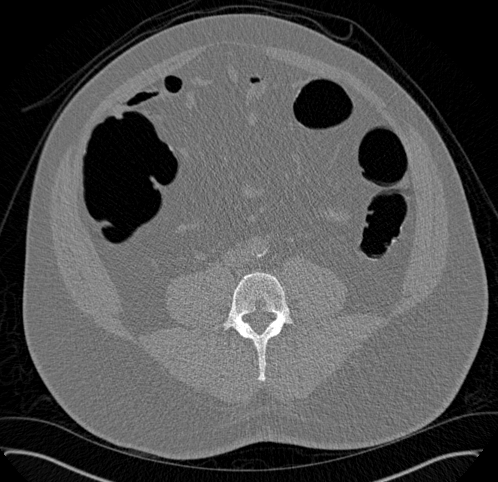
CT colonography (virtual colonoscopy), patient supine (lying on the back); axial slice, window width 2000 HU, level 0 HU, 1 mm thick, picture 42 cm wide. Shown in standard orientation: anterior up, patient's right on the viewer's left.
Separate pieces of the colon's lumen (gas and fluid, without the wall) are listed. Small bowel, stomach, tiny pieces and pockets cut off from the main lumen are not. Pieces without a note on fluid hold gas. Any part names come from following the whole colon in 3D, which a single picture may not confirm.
Positions are pixels; a box gives two corners and an outline is an SVG path.
Level: about 1 cm above the iliac crests. The open lumen of the colon shows in 4 places.
1. Ascending colon near the cecum, on the patient's right: x1=84 y1=112 x2=177 y2=242; 5.8 cm wide.
2. Sigmoid colon, on the patient's left: x1=294 y1=80 x2=351 y2=127; 3.9 cm wide.
3. Sigmoid colon, on the patient's left: x1=359 y1=129 x2=406 y2=182; 3.8 cm wide.
4. Descending colon near the sigmoid colon, on the patient's left: x1=361 y1=194 x2=405 y2=256; 2.5 cm wide; gas-filled; some tagged residue lies along the wall.